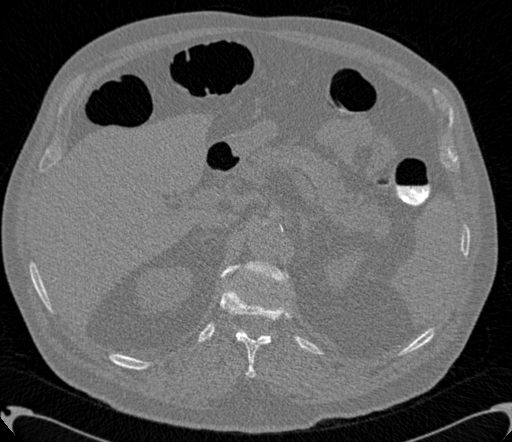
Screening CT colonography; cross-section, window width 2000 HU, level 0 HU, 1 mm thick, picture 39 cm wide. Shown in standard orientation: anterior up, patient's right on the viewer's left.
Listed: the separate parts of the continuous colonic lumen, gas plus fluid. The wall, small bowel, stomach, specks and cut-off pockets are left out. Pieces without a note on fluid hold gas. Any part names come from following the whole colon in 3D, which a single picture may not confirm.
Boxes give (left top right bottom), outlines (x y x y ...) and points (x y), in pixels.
Position: supine, as the fluid layers on the posterior side.
Height: about 12 cm above the iliac crests. The open lumen of the colon shows in 4 places.
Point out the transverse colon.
On the patient's right, (86 75 152 126), 3.4 cm wide; on the patient's right, (171 41 253 95), 3.6 cm wide; on the patient's left, (330 69 375 110), 2.5 cm wide.
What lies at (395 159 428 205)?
Descending colon near the splenic flexure, 2.5 cm wide, fluid fills about 45%, tagged bright, near 890 HU, up to 18 mm deep, fluid at (395 183 428 205).